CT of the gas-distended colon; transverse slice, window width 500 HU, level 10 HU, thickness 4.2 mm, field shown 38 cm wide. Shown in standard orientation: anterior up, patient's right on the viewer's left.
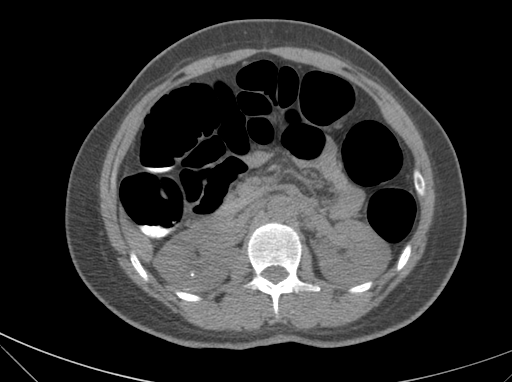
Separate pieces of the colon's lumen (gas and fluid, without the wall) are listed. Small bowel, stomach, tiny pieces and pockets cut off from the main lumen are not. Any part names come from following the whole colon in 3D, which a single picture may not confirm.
Pixels: a box is [left, top, right, bottom], an outline [x, y, x, y, ...], a point [x, y].
Patient supine (lying on the back): fluid settles along the back wall.
Height: about 11 cm above the top of the iliac crests. The open lumen of the colon shows in 5 places.
Ascending colon near the hepatic flexure, on the patient's right, at [121, 175, 180, 236]: 2.6 cm wide, fluid fills about 15%, tagged (370 HU), up to 10 mm deep, fluid at [140, 223, 171, 236]. Transverse colon running into the hepatic flexure, on the patient's right, at outline [192, 85, 208, 90, 217, 105, 218, 120, 210, 133, 200, 129, 194, 144, 180, 155, 172, 154, 169, 169, 151, 171, 141, 156, 146, 119, 163, 97]: 3.8 cm wide, under 5% fluid, tagged (290 HU), up to 6 mm deep, fluid at [147, 165, 170, 172]. Transverse colon, on the patient's left, at [301, 72, 352, 124]: 3.4 cm wide, gas-filled, no fluid. Transverse colon, on the patient's left, at [343, 122, 401, 184]: 3.9 cm wide, gas-filled, no fluid. Descending colon, on the patient's left, at [369, 190, 414, 241]: 3.2 cm wide, gas-filled, no fluid.